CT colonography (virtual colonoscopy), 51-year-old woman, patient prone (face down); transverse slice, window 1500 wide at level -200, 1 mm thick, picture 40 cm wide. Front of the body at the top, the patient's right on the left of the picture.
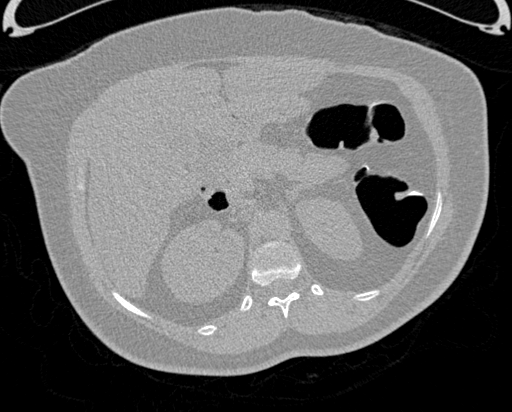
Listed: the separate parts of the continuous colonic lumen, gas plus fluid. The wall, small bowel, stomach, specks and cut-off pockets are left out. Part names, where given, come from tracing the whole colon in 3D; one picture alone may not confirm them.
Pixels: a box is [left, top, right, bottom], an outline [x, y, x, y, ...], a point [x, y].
Height: about 14 cm above the iliac crests. 3 separate pieces of colon lumen.
1. Transverse colon, on the patient's left: [308, 104, 369, 148]; 2.8 cm wide; gas-filled, no fluid.
2. Descending colon near the left colic (splenic) flexure, on the patient's left: outline [369, 176, 390, 177, 405, 183, 407, 188, 393, 193, 396, 201, 410, 196, 424, 198, 426, 209, 416, 223, 412, 237, 405, 244, 397, 246, 384, 239, 363, 209, 356, 188, 364, 177]; 3.2 cm wide; gas, with bright residue at its wall.
3. Transverse colon near the left colic (splenic) flexure, on the patient's left: [372, 104, 403, 141]; 2.1 cm wide; filled with gas.